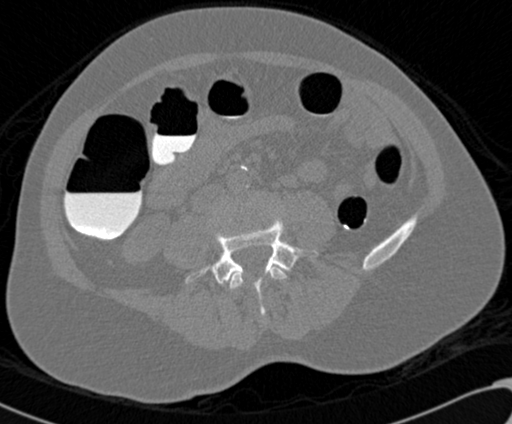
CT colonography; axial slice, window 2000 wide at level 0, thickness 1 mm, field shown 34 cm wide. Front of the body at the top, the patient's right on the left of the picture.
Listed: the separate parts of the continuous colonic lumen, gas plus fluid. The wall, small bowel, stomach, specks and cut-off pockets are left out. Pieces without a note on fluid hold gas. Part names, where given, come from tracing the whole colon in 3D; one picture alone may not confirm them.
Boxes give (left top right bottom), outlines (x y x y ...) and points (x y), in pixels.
Position: supine (face up), as the fluid layers on the back side.
Level: at the top of the iliac crests. The open lumen of the colon shows in 6 places.
| Part | Side | Place | Width | Content |
| --- | --- | --- | --- | --- |
| ascending colon | on the patient's right | (65 115 148 239) | 5.0 cm | about 40% fluid, contrast-tagged, about 750 HU, up to 34 mm deep, fluid at (65 189 141 239) |
| transverse colon | on the patient's right | (151 88 196 164) | 2.6 cm | 35% of it is fluid, tagged bright, near 970 HU, up to 21 mm deep, fluid at (152 133 195 164) |
| transverse colon | near the midline | (208 80 247 119) | 2.1 cm | about 5% fluid, contrast-tagged, about 420 HU, up to 3 mm deep, fluid at (224 115 239 119) |
| transverse colon | on the patient's left | (300 73 340 113) | 2.6 cm | gas |
| sigmoid colon | on the patient's left | (338 197 365 227) | 1.7 cm | gas |
| descending colon near the sigmoid colon | on the patient's left | (376 147 400 182) | 1.6 cm | gas |